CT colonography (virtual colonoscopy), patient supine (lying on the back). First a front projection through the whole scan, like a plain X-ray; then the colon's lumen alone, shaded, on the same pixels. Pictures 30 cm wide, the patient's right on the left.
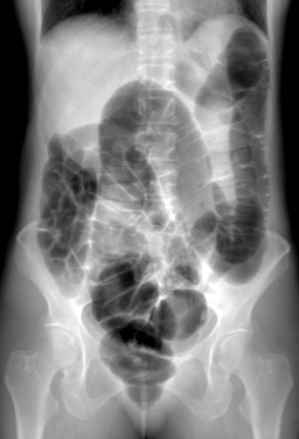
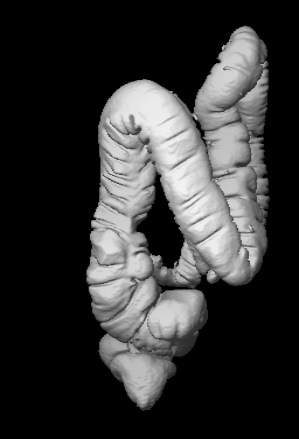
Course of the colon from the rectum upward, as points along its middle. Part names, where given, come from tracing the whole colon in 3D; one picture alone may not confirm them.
In pixels: boxes by their left, top, right and bottom edges, outlines as x,y pairs in turn, points as (x, y).
Rectum: (145, 404) -> (131, 374) -> (123, 348) -> (127, 346).
Rectosigmoid region: (127, 346) -> (151, 344) -> (159, 310).
Sigmoid colon: (159, 310) -> (131, 297) -> (130, 271) -> (152, 265) -> (174, 276) -> (191, 276) -> (199, 248) -> (203, 228).
Junction of the sigmoid and descending colon: (203, 228) -> (222, 238) -> (248, 236) -> (251, 217).
Descending colon: (251, 217) -> (251, 179) -> (244, 141) -> (250, 108) -> (249, 74) -> (239, 56).
Left colic (splenic) flexure: (239, 56) -> (249, 43) -> (234, 76).
Transverse colon: (234, 76) -> (210, 103) -> (225, 133) -> (227, 166) -> (239, 200) -> (245, 238) -> (241, 271) -> (218, 252) -> (204, 216) -> (186, 182) -> (176, 146) -> (159, 111).
Hepatic flexure: (159, 111) -> (129, 112) -> (122, 136).
Ascending colon: (122, 136) -> (129, 175) -> (126, 213) -> (119, 251) -> (117, 286) -> (138, 314) -> (173, 322) -> (182, 317).
Cecum-ascending junction: (182, 317) -> (193, 313).
Cecum: (193, 313) -> (156, 314) -> (147, 314).
The colon measures 165 cm along its middle. Gas 1,870 mL, fluid 200 mL. Most fluid lies in the transverse colon (70 mL). The lumen is widest in the transverse colon (4.4 cm). The splenic flexure is 18 cm and the hepatic flexure 10 cm above the top of the iliac crests. The transverse colon reaches down to 5 cm below the top of the iliac crests.